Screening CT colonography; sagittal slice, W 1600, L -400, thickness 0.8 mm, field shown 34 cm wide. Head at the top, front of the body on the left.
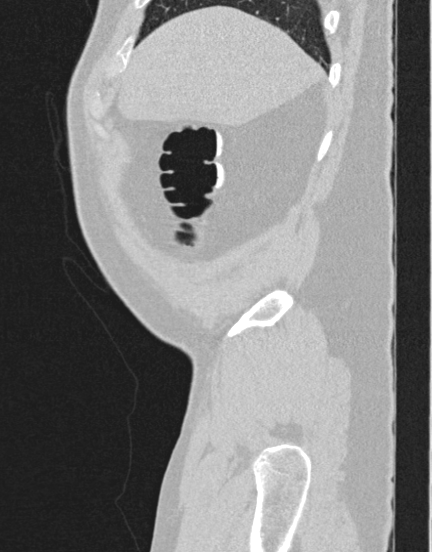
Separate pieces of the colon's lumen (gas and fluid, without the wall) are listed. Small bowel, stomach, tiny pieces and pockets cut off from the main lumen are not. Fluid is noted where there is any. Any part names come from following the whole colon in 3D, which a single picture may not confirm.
Pixels: a box is [left, top, right, bottom], an outline [x, y, x, y, ...], a point [x, y].
Position: supine (lying on the back), as the fluid layers on the posterior side.
The plane lies 11 cm right of the midline. Colon lumen: 2 pieces.
1. Ascending colon near the right colic (hepatic) flexure: [160, 127, 223, 218]; 3.0 cm wide; fluid fills about 10%, tagged bright, near 500 HU, up to 9 mm deep, fluid at [214, 130, 221, 156] and [213, 163, 223, 187].
2. Ascending colon near the cecum: [178, 232, 192, 239]; 0.6 cm wide.